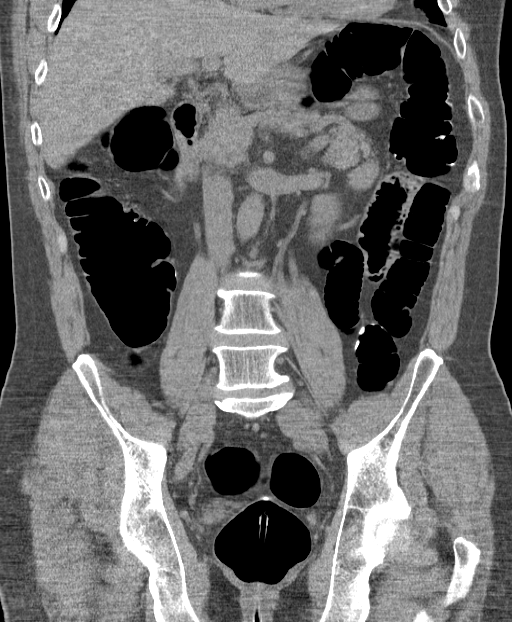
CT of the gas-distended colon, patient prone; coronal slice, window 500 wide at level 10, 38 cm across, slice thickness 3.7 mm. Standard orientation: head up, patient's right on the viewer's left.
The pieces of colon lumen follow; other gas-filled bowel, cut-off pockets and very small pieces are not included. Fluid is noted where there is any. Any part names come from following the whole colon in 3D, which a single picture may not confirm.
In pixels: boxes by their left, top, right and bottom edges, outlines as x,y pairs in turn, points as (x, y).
Colon lumen: 11 pieces.
| Part | Side | Place | Width | Content |
| --- | --- | --- | --- | --- |
| upper cecum or lowest ascending colon | on the patient's right | (l=61, t=179, r=96, b=198) | 1.3 cm | gas |
| cecum | on the patient's right | outline (81,199,113,199,124,215,136,215,132,217,134,223,144,220,144,227,154,223,168,241,164,256,148,264,151,269,169,264,174,286,164,285,168,294,165,323,155,339,147,343,129,345,123,341,93,292,88,279,92,274,82,264,88,257,81,254,75,237,83,229,75,228,71,220,89,218,94,212,69,215,66,210,70,203) | 4.8 cm | gas |
| transverse colon running into the right colic (hepatic) flexure | on the patient's right | (l=112, t=108, r=171, b=169) | 3.3 cm | gas |
| transverse colon near the right colic (hepatic) flexure | on the patient's right | (l=164, t=152, r=175, b=167) | 0.7 cm | gas |
| sigmoid colon | near the midline | (l=206, t=448, r=254, b=492) | 3.0 cm | gas |
| rectum | near the midline | outline (259,502,262,507,256,522,258,565,254,570,258,575,262,574,270,521,268,502,300,522,309,540,306,555,287,567,274,582,260,579,260,576,242,579,216,553,216,539,223,529) | 3.1 cm | gas |
| sigmoid colon near the rectum | on the patient's left | (l=272, t=455, r=318, b=506) | 3.3 cm | gas |
| left colic (splenic) flexure running into the transverse colon | on the patient's left | outline (357,24,395,27,401,32,404,28,411,30,404,42,399,43,398,62,394,67,369,73,360,62,361,72,350,76,338,63,337,67,349,81,347,90,331,99,318,98,313,90,316,61,323,53,329,57,327,44,333,47,335,38,340,42,342,31,352,37,355,32,347,27) | 3.2 cm | gas |
| sigmoid-descending junction | on the patient's left | (l=357, t=326, r=398, b=388) | 2.3 cm | gas-filled; some tagged residue lies along the wall |
| descending colon near the left colic (splenic) flexure | on the patient's left | (l=391, t=77, r=456, b=175) | 2.8 cm | gas, with bright residue at its wall |
| descending colon running into the left colic (splenic) flexure | on the patient's left | (l=404, t=31, r=443, b=81) | 2.2 cm | gas |